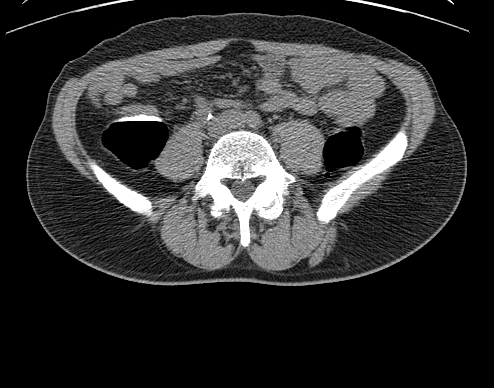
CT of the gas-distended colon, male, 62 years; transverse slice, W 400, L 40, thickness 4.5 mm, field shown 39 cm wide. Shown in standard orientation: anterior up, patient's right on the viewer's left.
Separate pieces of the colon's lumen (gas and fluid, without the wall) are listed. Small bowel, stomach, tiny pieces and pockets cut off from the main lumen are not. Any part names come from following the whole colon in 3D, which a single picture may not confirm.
Boxes give (left top right bottom), outlines (x y x y ...) and points (x y), in pixels.
The fluid lies against the anterior wall of the bowel, so the patient is prone (lying on the front).
The slice lies about 1 cm below the top of the iliac crests. The open lumen of the colon shows in 2 places.
1. Colonic loop, on the patient's right: (104 115 166 166); 3.6 cm wide; 10% of it is fluid, tagged bright, near 680 HU, up to 6 mm deep, fluid at (116 115 161 122).
2. Colonic loop, on the patient's left: (324 134 362 165); 2.3 cm wide; filled with gas.